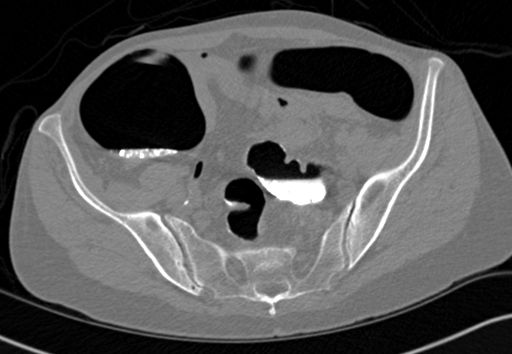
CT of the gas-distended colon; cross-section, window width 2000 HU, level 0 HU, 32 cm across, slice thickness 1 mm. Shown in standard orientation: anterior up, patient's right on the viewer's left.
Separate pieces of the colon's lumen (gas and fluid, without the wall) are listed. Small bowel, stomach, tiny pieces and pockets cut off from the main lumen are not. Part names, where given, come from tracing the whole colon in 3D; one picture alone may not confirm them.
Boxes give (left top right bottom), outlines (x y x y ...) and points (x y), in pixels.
The fluid lies against the back wall of the bowel, so the patient is supine.
Level: about 8 cm below the iliac crests. Colon lumen: 4 pieces.
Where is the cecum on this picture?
On the patient's right, (80 50 204 158), 5.8 cm wide, fluid fills about 5%, tagged bright, near 720 HU, up to 7 mm deep, fluid at (116 147 179 158).
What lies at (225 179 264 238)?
Sigmoid colon, 1.5 cm wide, about 5% fluid, tagged (590 HU), up to 5 mm deep, fluid at (225 198 236 205).
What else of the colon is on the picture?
Sigmoid colon, near the midline, outline (265 142 277 144 284 153 282 161 286 165 295 161 303 175 307 172 308 165 318 169 315 177 320 179 319 201 296 204 278 198 264 186 260 179 263 175 257 173 248 163 248 157 252 147), 2.2 cm wide, fluid fills about 50%, tagged bright, near 1560 HU, up to 18 mm deep, fluid at (260 176 320 204).
Sigmoid colon near the descending colon, on the patient's left, outline (329 47 361 49 399 65 412 85 407 113 391 119 363 108 346 91 284 86 272 78 273 61 280 52), 3.5 cm wide, gas-filled, no fluid.